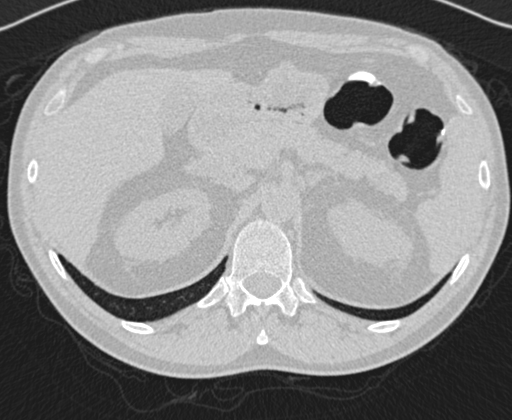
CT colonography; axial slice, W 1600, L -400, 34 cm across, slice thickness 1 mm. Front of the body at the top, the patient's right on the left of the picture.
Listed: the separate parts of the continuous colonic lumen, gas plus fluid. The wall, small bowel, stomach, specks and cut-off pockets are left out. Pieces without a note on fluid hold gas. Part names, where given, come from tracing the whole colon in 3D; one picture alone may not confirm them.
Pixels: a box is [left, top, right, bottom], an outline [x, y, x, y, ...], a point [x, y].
Position: prone, as the fluid layers on the anterior side.
Height: about 13 cm above the top of the iliac crests. Colon lumen: 2 pieces.
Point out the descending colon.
On the patient's left, outline [418, 109, 424, 109, 436, 116, 442, 123, 442, 127, 435, 136, 435, 145, 440, 144, 438, 151, 434, 159, 420, 168, 406, 165, 410, 162, 409, 157, 404, 153, 395, 157, 389, 148, 389, 142, 396, 134, 402, 132, 404, 125, 412, 124, 415, 121], 2.4 cm wide.
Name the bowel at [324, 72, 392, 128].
Transverse colon near the left colic (splenic) flexure, 3.0 cm wide, fluid fills about 10%, contrast-tagged, about 670 HU, up to 11 mm deep, fluid at [349, 72, 380, 87].